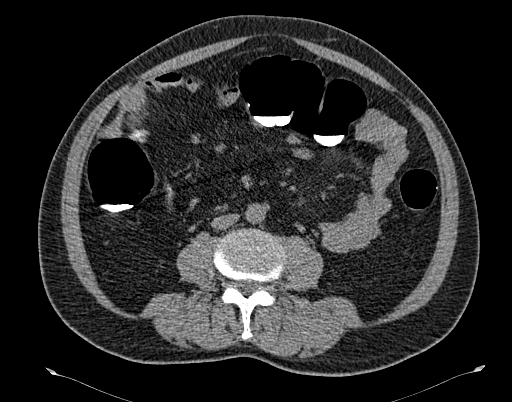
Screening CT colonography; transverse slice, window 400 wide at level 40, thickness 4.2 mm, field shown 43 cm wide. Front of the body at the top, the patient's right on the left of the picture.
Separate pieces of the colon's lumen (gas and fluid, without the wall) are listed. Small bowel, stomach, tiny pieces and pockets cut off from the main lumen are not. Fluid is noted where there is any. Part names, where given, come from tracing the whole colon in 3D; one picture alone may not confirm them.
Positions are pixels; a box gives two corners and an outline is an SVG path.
The fluid lies against the back wall of the bowel, so the patient is supine (lying on the back).
Height: about 4 cm above the top of the iliac crests. 4 separate pieces of colon lumen.
1. Ascending colon, on the patient's right: x1=89 y1=140 x2=152 y2=210; 4.3 cm wide; 5% of it is fluid, tagged (620 HU), up to 8 mm deep, fluid at x1=102 y1=201 x2=131 y2=210.
2. Transverse colon, on the patient's left: x1=241 y1=57 x2=323 y2=131; 4.6 cm wide; fluid fills about 5%, contrast-tagged, about 1100 HU, up to 10 mm deep, fluid at x1=254 y1=115 x2=289 y2=126.
3. Transverse colon, on the patient's left: outline M337 80L354 85L363 95L364 106L362 111L346 124L341 139L334 145L328 146L315 137V130L326 104L328 87Z; 3.1 cm wide; 10% of it is fluid, tagged (1100 HU), up to 11 mm deep, fluid at x1=315 y1=134 x2=342 y2=146.
4. Descending colon, on the patient's left: x1=401 y1=171 x2=435 y2=207; 2.8 cm wide.